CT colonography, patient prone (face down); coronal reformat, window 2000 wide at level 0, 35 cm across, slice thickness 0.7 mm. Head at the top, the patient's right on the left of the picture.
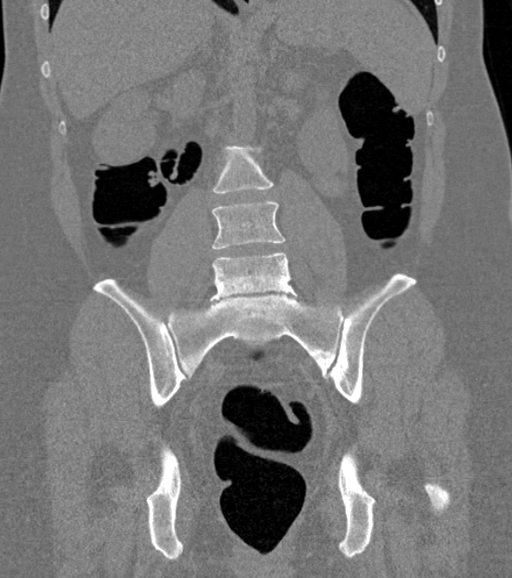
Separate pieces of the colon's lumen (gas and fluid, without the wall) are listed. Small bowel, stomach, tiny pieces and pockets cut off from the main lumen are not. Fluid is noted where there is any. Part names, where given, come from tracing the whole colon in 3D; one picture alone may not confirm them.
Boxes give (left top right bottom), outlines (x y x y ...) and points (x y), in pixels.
Colon lumen: 5 pieces.
| Part | Side | Place | Width |
| --- | --- | --- | --- |
| ascending colon near the right colic (hepatic) flexure | on the patient's right | (93 157 165 223) | 3.7 cm |
| ascending colon near the right colic (hepatic) flexure | on the patient's right | outline (126 227 132 227 134 228 134 230 129 234 124 235 124 239 119 242 108 240 107 237 100 230 101 228 116 229) | 0.9 cm |
| rectum | near the midline | outline (231 438 236 447 267 462 285 464 303 480 300 510 270 550 260 551 244 541 222 512 221 495 232 480 218 475 215 452 220 442) | 4.9 cm |
| upper rectum or lowest sigmoid colon | near the midline | outline (238 387 256 388 260 394 270 393 279 402 287 420 294 424 301 423 290 404 300 404 308 415 310 427 304 446 291 451 265 448 252 442 247 431 222 412 227 394) | 2.9 cm |
| descending colon near the splenic flexure | on the patient's left | outline (361 72 371 74 392 95 396 105 391 108 393 113 401 109 413 123 412 137 407 137 404 144 411 154 410 172 402 178 409 180 411 197 409 203 399 206 409 207 409 215 402 232 393 237 374 239 363 226 364 212 384 207 363 204 358 186 358 170 362 166 356 162 356 152 363 147 365 138 349 132 339 105 345 87) | 3.5 cm |